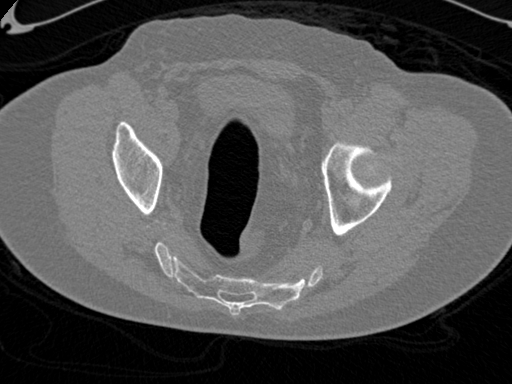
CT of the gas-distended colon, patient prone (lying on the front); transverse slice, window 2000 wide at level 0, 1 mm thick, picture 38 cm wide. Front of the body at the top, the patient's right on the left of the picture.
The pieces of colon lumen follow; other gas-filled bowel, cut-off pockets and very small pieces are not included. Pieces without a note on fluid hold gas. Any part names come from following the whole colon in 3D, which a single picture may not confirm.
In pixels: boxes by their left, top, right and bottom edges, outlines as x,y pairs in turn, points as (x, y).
Height: about 11 cm below the iliac crests. Colon lumen: one piece.
1. Sigmoid colon near the rectum, near the midline: (l=201, t=122, r=257, b=255); 3.6 cm wide.
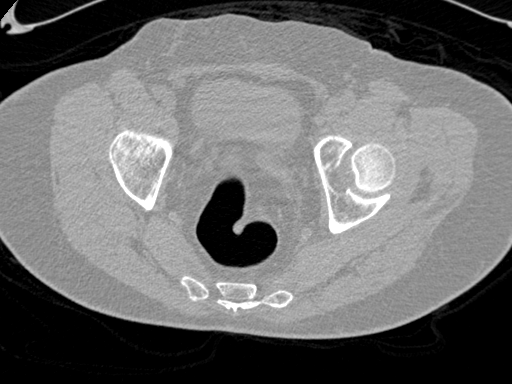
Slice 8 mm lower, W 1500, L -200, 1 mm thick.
The open lumen of the colon shows in one place.
1. Rectum near the sigmoid colon, near the midline: outline (227,181,238,181,243,191,241,215,232,224,232,232,238,236,247,225,255,222,267,224,274,231,275,246,266,257,255,263,239,266,218,262,198,238,197,226,202,213,216,188); 2.6 cm wide.
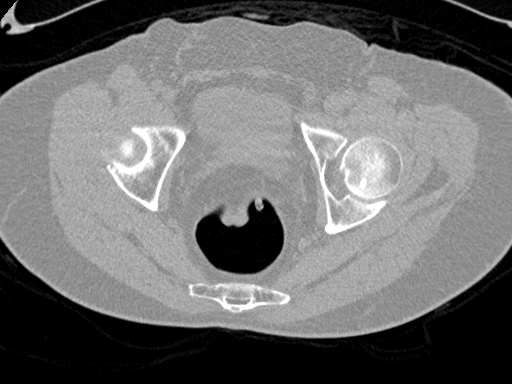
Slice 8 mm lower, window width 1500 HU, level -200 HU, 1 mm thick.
The open lumen of the colon shows in one place.
1. Rectum near the sigmoid colon, near the midline: (l=196, t=200, r=282, b=272); 3.5 cm wide.